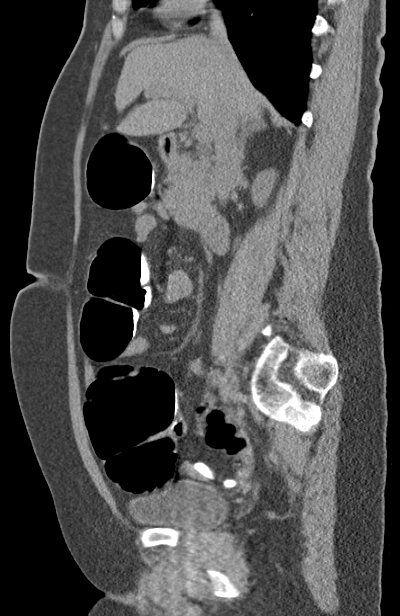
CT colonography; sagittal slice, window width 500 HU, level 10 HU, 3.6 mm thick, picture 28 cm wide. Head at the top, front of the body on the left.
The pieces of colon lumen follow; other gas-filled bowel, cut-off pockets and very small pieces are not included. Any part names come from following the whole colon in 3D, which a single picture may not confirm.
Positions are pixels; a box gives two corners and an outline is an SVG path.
Patient supine (lying on the back): fluid settles along the back wall.
The plane lies 3 cm right of the midline. 7 separate pieces of colon lumen.
| Part | Place | Width | Content |
| --- | --- | --- | --- |
| colonic loop | x1=81 y1=302 x2=137 y2=359 | 3.5 cm | a little fluid, tagged (1020 HU), up to 5 mm deep, fluid at x1=131 y1=310 x2=137 y2=323 |
| colonic loop | x1=84 y1=369 x2=173 y2=457 | 4.4 cm | gas-filled; some tagged residue lies along the wall |
| colonic loop | x1=88 y1=135 x2=150 y2=207 | 4.3 cm | gas-filled; some tagged residue lies along the wall |
| colonic loop | x1=88 y1=239 x2=148 y2=306 | 3.5 cm | fluid fills about 10%, contrast-tagged, about 850 HU, up to 8 mm deep, fluid at x1=138 y1=253 x2=148 y2=303 |
| colonic loop | x1=103 y1=367 x2=128 y2=375 | 0.5 cm | filled with gas |
| colonic loop | outline M167 439L172 444L170 452L175 456L172 471L162 483L160 484L161 480L158 479L152 488L146 487L141 491H134L126 489L120 481L114 480L109 475L106 466L110 459Z | 2.8 cm | no fluid |
| colonic loop | outline M214 413L220 414L224 425L231 426L233 428L231 436L238 440L241 444L236 451L229 452V448L226 446H214L208 442L209 427L211 425V423L208 421V418L211 414Z | 1.6 cm | filled with gas |